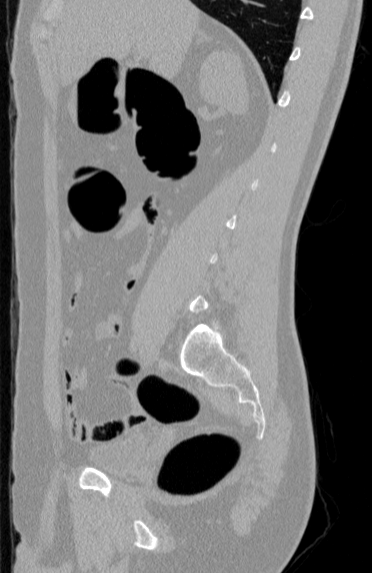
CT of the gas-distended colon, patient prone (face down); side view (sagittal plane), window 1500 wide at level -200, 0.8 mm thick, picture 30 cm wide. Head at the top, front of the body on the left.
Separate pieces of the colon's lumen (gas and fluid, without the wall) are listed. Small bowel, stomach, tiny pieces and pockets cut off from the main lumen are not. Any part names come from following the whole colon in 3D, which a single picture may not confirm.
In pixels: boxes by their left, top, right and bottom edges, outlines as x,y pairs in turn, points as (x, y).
The plane lies 4 cm right of the midline. Colon lumen: 7 pieces.
1. Transverse colon running into the right colic (hepatic) flexure: (l=68, t=58, r=119, b=135); 3.6 cm wide; almost all gas.
2. Transverse colon: (l=68, t=171, r=125, b=231); 3.9 cm wide; gas-filled, no fluid.
3. Transverse colon: (l=76, t=168, r=94, b=176); 0.4 cm wide; filled with gas.
4. Sigmoid colon: (l=118, t=360, r=137, b=373); 1.1 cm wide; gas-filled, no fluid.
5. Right colic (hepatic) flexure running into the ascending colon: (l=126, t=69, r=199, b=178); 4.5 cm wide; filled with gas.
6. Sigmoid colon near the rectum: (l=138, t=376, r=198, b=422); 3.0 cm wide; filled with gas.
7. Rectum: (l=158, t=434, r=238, b=493); 4.2 cm wide; gas only.